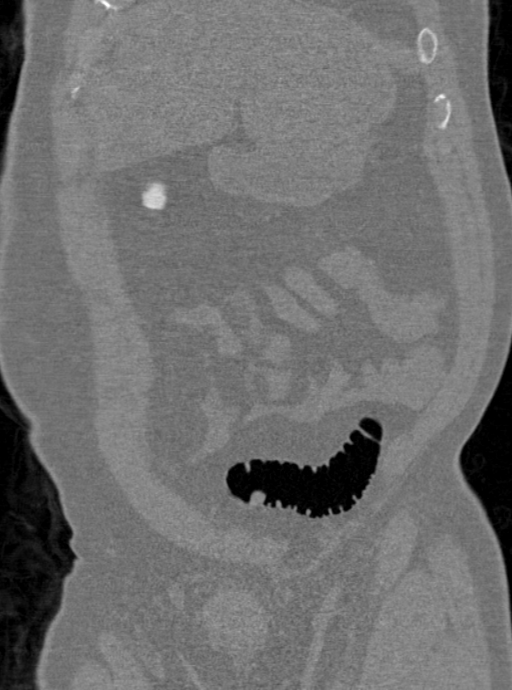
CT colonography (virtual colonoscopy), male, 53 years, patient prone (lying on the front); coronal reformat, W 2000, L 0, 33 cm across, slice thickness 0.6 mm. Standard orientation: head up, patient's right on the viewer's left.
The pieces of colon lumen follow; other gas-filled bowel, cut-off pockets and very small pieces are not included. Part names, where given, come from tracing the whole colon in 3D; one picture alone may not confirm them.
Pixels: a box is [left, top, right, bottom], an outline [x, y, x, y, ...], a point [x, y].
Colon lumen: 3 pieces.
| Part | Side | Place | Width | Content |
| --- | --- | --- | --- | --- |
| transverse colon near the hepatic flexure | on the patient's right | [142, 183, 165, 209] | 1.4 cm | fluid-filled, almost no gas, tagged bright, near 560 HU |
| sigmoid colon | on the patient's left | outline [354, 431, 376, 442, 378, 453, 360, 497, 353, 493, 354, 503, 345, 511, 338, 504, 339, 512, 328, 507, 327, 514, 312, 517, 310, 508, 301, 513, 296, 504, 283, 507, 278, 498, 274, 506, 271, 502, 265, 504, 267, 494, 262, 489, 252, 490, 248, 500, 244, 500, 229, 487, 229, 470, 242, 464, 249, 473, 252, 460, 295, 464, 299, 470, 309, 466, 315, 474, 323, 465, 328, 468, 338, 452, 346, 453, 344, 445, 354, 444, 350, 438] | 2.6 cm | no fluid |
| sigmoid-descending junction | on the patient's left | [360, 419, 380, 439] | 0.8 cm | no fluid |